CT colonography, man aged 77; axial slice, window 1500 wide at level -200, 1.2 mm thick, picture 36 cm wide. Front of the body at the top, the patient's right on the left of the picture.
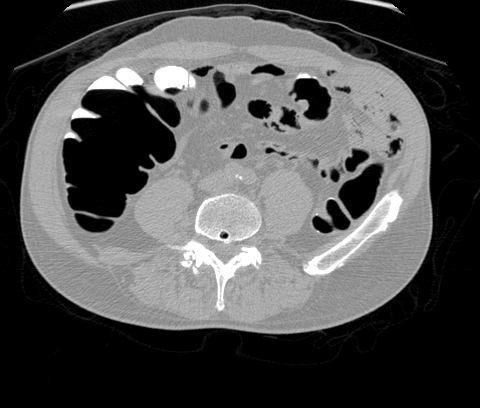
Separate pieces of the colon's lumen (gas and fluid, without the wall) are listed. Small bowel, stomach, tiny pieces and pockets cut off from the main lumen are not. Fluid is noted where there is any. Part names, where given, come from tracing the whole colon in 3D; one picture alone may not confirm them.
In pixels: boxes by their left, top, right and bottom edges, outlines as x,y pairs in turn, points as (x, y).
Patient prone (lying on the front): fluid settles along the front wall.
The slice lies about 1 cm below the top of the iliac crests. Colon lumen: 7 pieces.
Ascending colon, on the patient's right, at outline (121,68,134,71,149,96,174,103,179,118,172,126,148,102,143,102,173,135,174,150,162,162,149,153,153,166,137,166,146,173,146,181,137,191,124,194,124,207,118,216,74,209,68,189,76,186,66,181,65,135,71,133,74,140,83,140,72,128,73,113,81,109,93,119,101,118,99,113,83,106,82,100,96,80,114,77): 5.0 cm wide, about 10% fluid, contrast-tagged, about 1110 HU, up to 18 mm deep, fluid at (l=87, t=68, r=142, b=91), (l=72, t=109, r=92, b=119) and (l=65, t=133, r=74, b=139). Ascending colon, on the patient's right, at outline (76,214,81,214,94,219,109,220,112,221,112,224,104,230,91,231,84,228,78,222): 1.0 cm wide. Transverse colon, on the patient's right, at (l=163, t=65, r=181, b=93): 1.4 cm wide, fluid-filled, almost no gas, tagged bright, near 1160 HU. Sigmoid colon, on the patient's left, at outline (300,74,313,76,318,85,325,88,326,93,330,98,326,109,327,113,323,118,309,118,306,116,304,113,309,109,309,101,306,98,295,99,297,93,294,91,294,88,297,77): 1.7 cm wide, 5% of it is fluid, tagged bright, near 770 HU, up to 4 mm deep, fluid at (l=297, t=74, r=313, b=79). Junction of the sigmoid and descending colon, on the patient's left, at (l=313, t=216, r=331, b=232): 0.8 cm wide. Junction of the sigmoid and descending colon, on the patient's left, at outline (329,200,332,200,336,203,340,211,349,221,347,227,341,229,335,226,333,223,333,218,327,209,327,204): 1.0 cm wide. Descending colon, on the patient's left, at outline (372,165,381,167,372,202,360,215,354,218,340,198,340,190,346,182,360,176): 2.4 cm wide.
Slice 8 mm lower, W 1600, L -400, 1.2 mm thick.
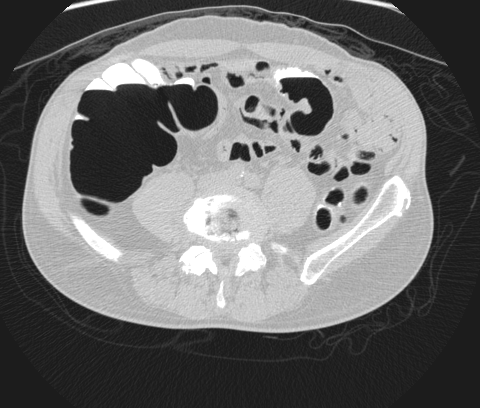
The open lumen of the colon shows in 6 places.
Ascending colon near the cecum, on the patient's right, at outline (136,59,152,64,166,82,190,78,197,88,209,88,216,99,214,118,205,126,187,128,168,100,166,104,178,130,171,130,158,119,156,124,175,141,171,160,163,165,152,163,151,171,142,176,139,186,120,201,81,193,73,184,70,169,74,148,72,126,76,116,82,121,90,119,78,110,81,98,86,87,108,67,130,64): 5.8 cm wide, 15% of it is fluid, tagged (1150 HU), fluid at (l=85, t=59, r=196, b=92). Ascending colon, on the patient's right, at (l=82, t=200, r=107, b=214): 0.8 cm wide. Sigmoid colon, on the patient's left, at outline (289,68,315,75,328,91,332,107,331,116,316,134,299,133,292,125,292,115,296,112,307,115,313,109,307,97,294,101,287,91,282,91,283,85,277,78,277,72): 1.9 cm wide, about 15% fluid, tagged bright, near 1090 HU, up to 9 mm deep, fluid at (l=277, t=68, r=316, b=79). Junction of the sigmoid and descending colon, on the patient's left, at (l=317, t=209, r=329, b=228): 0.9 cm wide, gas, with bright residue at its wall. Junction of the sigmoid and descending colon, on the patient's left, at (l=326, t=191, r=342, b=203): 0.8 cm wide. Descending colon, on the patient's left, at (l=356, t=189, r=365, b=201): 0.6 cm wide.
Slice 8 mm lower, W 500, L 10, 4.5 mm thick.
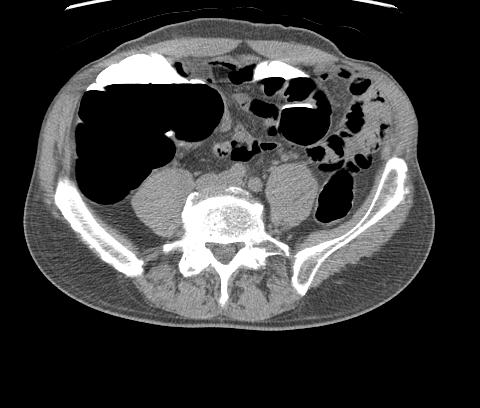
5 separate pieces of colon lumen.
Ascending colon near the cecum, on the patient's right, at outline (136,55,160,57,179,78,203,81,218,94,222,111,211,130,196,139,178,136,176,126,165,114,168,129,162,135,173,146,171,158,152,167,121,198,100,202,86,194,78,176,80,164,85,166,77,151,77,132,80,125,86,124,80,116,82,100,101,72): 6.0 cm wide, fluid fills about 15%, contrast-tagged, about 1100 HU, fluid at (l=87, t=55, r=204, b=92). Sigmoid colon, on the patient's left, at outline (278,63,284,63,286,65,286,77,282,77,281,83,273,89,272,93,268,94,265,92,265,89,267,87,264,82,264,79,257,78,257,69,261,66,266,67): 1.6 cm wide, about 70% fluid, tagged (1090 HU), up to 13 mm deep, fluid at (l=257, t=63, r=286, b=79). Sigmoid colon, on the patient's left, at (l=281, t=93, r=329, b=143): 2.6 cm wide. Sigmoid colon, on the patient's left, at outline (291,67,304,74,313,85,306,96,303,98,288,99,291,96,291,94,289,92,285,94,293,81,293,79,290,77): 1.4 cm wide, about 25% fluid, tagged (860 HU), up to 10 mm deep, fluid at (l=290, t=67, r=306, b=79). Junction of the sigmoid and descending colon, on the patient's left, at (l=317, t=173, r=351, b=220): 2.2 cm wide.